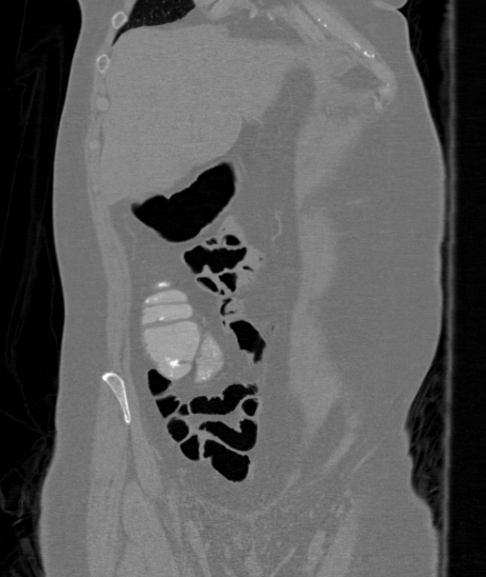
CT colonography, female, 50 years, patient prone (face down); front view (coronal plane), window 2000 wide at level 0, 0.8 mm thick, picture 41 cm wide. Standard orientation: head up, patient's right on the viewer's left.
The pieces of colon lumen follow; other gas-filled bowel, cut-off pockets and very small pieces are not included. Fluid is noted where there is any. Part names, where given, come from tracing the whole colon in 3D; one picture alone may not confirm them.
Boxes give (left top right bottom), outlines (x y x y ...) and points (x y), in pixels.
Colon lumen: 2 pieces.
Colon, on the patient's right, at outline (223 164 232 173 232 194 193 236 170 240 135 214 134 209 148 200 156 196 168 200 188 189 205 171): 3.7 cm wide. Colon, on the patient's right, at (140 290 200 375): 4.0 cm wide, fluid-filled, almost no gas, tagged bright, near 270 HU.